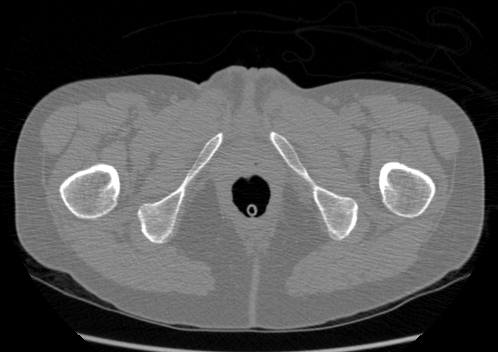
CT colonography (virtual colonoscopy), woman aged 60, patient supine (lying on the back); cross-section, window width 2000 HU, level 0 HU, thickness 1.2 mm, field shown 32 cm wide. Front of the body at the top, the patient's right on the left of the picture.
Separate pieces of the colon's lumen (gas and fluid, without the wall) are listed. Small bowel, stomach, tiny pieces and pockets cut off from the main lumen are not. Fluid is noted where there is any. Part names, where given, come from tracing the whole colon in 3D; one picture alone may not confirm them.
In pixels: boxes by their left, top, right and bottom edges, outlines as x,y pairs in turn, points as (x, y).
Height: about 18 cm below the iliac crests. The open lumen of the colon shows in one place.
1. Rectum, near the midline: (l=232, t=176, r=269, b=216); 1.6 cm wide.